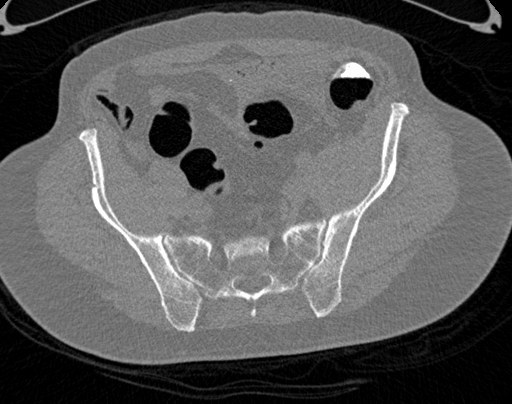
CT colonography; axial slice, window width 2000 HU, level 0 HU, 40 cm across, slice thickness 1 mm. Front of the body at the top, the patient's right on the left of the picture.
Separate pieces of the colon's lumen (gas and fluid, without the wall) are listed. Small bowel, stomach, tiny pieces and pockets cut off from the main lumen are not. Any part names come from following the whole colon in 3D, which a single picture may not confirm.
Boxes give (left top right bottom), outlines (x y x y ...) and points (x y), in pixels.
Position: prone (face down), as the fluid layers on the front side.
Level: about 7 cm below the top of the iliac crests. 4 separate pieces of colon lumen.
1. Sigmoid colon, on the patient's right: (149 102 190 156); 3.0 cm wide; no fluid.
2. Sigmoid colon, on the patient's right: outline (196 149 209 150 215 158 211 163 212 167 218 171 221 170 223 173 221 179 211 181 201 189 192 186 180 166 182 159 188 153); 2.3 cm wide; gas only.
3. Sigmoid colon, near the midline: (244 101 292 136); 2.5 cm wide; gas only.
4. Sigmoid colon, on the patient's left: (330 62 372 108); 2.7 cm wide; 35% of it is fluid, tagged bright, near 1860 HU, up to 15 mm deep, fluid at (333 62 370 80).
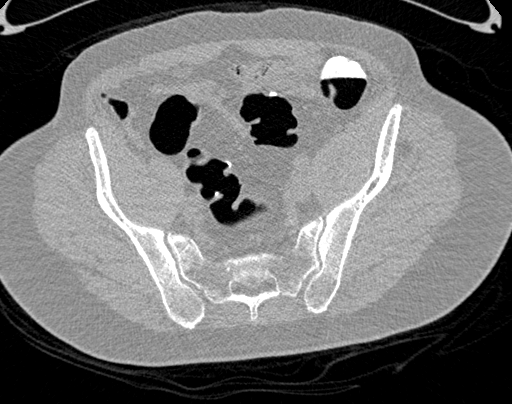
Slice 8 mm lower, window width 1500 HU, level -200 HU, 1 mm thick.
4 separate pieces of colon lumen.
1. Sigmoid colon, on the patient's right: (150 95 196 154); 2.9 cm wide; no fluid.
2. Sigmoid colon, near the midline: outline (214 159 227 165 222 169 224 177 231 174 237 179 239 190 230 205 232 211 236 212 244 200 253 203 254 206 254 209 247 215 244 214 243 217 233 222 219 221 210 207 211 204 222 199 224 194 220 190 214 190 212 196 204 197 201 193 203 184 200 181 191 181 186 172 192 165 204 166); 1.8 cm wide; gas, with bright residue at its wall.
3. Sigmoid colon, near the midline: (240 94 296 146); 2.4 cm wide; gas-filled, no fluid.
4. Sigmoid colon, on the patient's left: (321 56 365 108); 2.5 cm wide; fluid fills about 50%, tagged bright, near 1680 HU, up to 20 mm deep, fluid at (321 56 365 81).
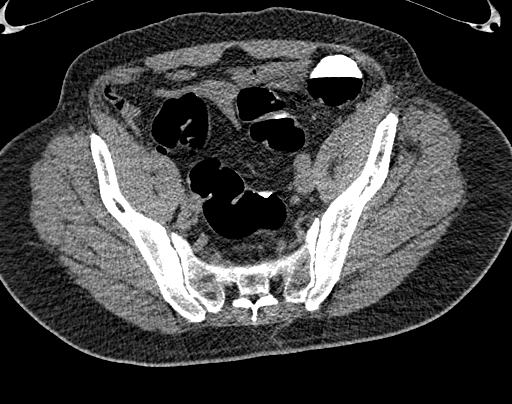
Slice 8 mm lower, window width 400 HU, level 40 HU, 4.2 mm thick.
The open lumen of the colon shows in 5 places.
1. Sigmoid colon, on the patient's right: outline (189 95 196 97 203 105 206 124 204 132 187 134 184 137 185 142 182 141 187 128 195 120 193 116 189 115 175 127 177 136 171 143 161 142 154 134 155 120 168 101 177 101); 1.9 cm wide; gas only.
2. Sigmoid colon, near the midline: outline (210 160 217 162 218 171 228 169 242 182 242 189 229 201 231 206 236 206 248 192 261 197 261 200 273 196 283 207 280 222 274 226 260 225 238 235 221 233 212 226 204 205 215 195 209 191 203 196 193 190 191 177 198 165); 2.5 cm wide; gas-filled; some tagged residue lies along the wall.
3. Sigmoid colon, near the midline: (238 89 272 118); 2.1 cm wide; gas-filled, no fluid.
4. Sigmoid colon, near the midline: (251 119 303 149); 2.1 cm wide; gas, with bright residue at its wall.
5. Sigmoid colon, on the patient's left: (310 55 360 104); 3.3 cm wide; 50% of it is fluid, tagged bright, near 1540 HU, up to 20 mm deep, fluid at (311 55 360 79).